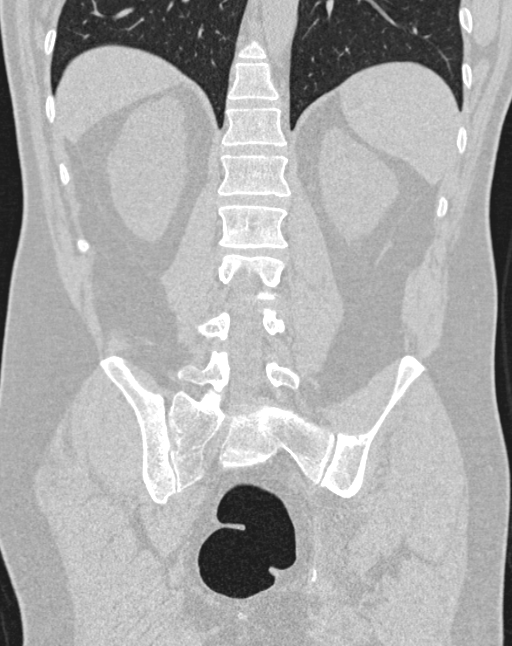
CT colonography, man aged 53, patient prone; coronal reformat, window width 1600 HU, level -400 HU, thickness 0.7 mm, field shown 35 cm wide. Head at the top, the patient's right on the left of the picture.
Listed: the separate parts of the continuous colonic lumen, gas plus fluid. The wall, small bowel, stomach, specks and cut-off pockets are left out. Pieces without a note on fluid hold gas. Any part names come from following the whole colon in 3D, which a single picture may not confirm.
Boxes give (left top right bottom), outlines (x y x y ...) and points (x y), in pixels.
The open lumen of the colon shows in one place.
| Part | Side | Place | Width |
| --- | --- | --- | --- |
| rectum | near the midline | (199 486 295 597) | 4.5 cm |